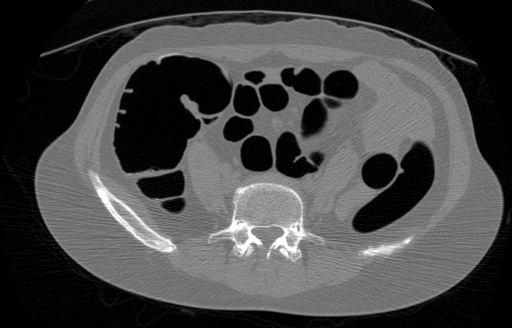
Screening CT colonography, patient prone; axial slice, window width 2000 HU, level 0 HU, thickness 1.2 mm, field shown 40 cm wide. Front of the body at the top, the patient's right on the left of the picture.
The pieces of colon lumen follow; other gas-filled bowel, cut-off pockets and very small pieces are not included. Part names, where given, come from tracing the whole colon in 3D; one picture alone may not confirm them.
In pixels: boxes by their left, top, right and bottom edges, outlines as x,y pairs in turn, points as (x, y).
Height: about 1 cm below the iliac crests. The open lumen of the colon shows in 4 places.
1. Cecum near the ascending colon, on the patient's right: (l=114, t=56, r=231, b=171); 5.3 cm wide; gas, with bright residue at its wall.
2. Ascending colon, on the patient's right: (l=137, t=171, r=183, b=197); 1.7 cm wide; gas only.
3. Ascending colon, on the patient's right: (l=163, t=198, r=183, b=211); 0.9 cm wide; filled with gas.
4. Junction of the sigmoid and descending colon, on the patient's left: outline (417,143,427,148,432,160,433,178,428,189,413,206,389,223,370,231,356,229,353,221,359,210,389,188,404,172,401,162); 2.4 cm wide; gas-filled, no fluid.